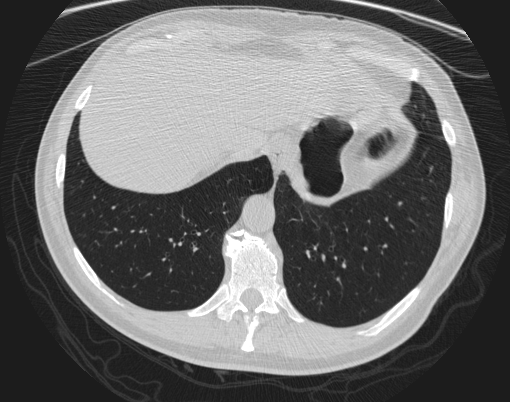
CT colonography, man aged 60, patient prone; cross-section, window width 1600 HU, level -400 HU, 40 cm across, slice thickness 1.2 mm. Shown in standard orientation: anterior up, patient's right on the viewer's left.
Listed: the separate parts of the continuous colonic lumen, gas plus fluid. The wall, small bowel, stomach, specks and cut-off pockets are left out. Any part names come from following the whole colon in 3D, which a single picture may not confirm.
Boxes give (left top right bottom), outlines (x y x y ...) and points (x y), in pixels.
Height: about 18 cm above the iliac crests. Colon lumen: one piece.
| Part | Side | Place | Width | Content |
| --- | --- | --- | --- | --- |
| left colic (splenic) flexure | on the patient's left | (369 136 384 155) | 0.9 cm | gas only |
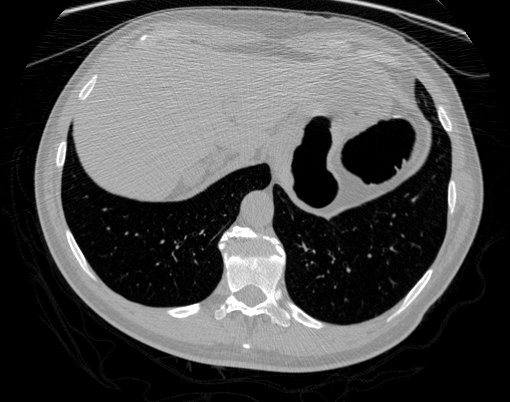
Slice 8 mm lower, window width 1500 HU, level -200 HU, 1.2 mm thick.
One piece of colon lumen.
| Part | Side | Place | Width | Content |
| --- | --- | --- | --- | --- |
| left colic (splenic) flexure | on the patient's left | (342 119 414 183) | 3.8 cm | gas only |
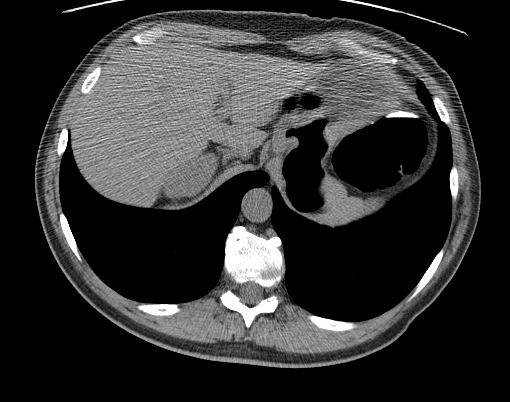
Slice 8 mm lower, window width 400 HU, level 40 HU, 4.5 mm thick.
Colon lumen: one piece.
| Part | Side | Place | Width | Content |
| --- | --- | --- | --- | --- |
| left colic (splenic) flexure | on the patient's left | (334 112 424 189) | 4.0 cm | fluid fills about 5%, tagged bright, near 620 HU, up to 6 mm deep, fluid at (386 112 416 119) |